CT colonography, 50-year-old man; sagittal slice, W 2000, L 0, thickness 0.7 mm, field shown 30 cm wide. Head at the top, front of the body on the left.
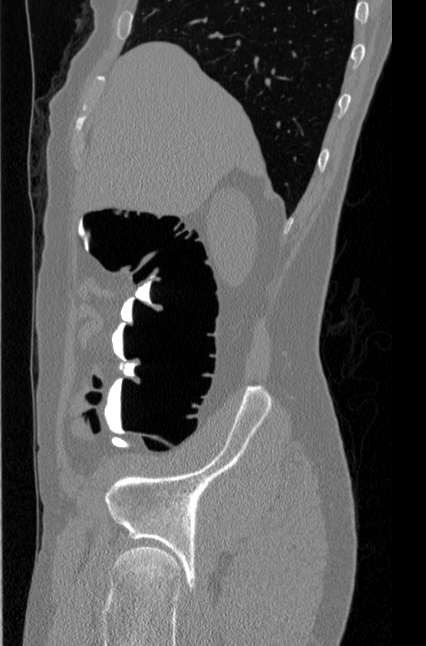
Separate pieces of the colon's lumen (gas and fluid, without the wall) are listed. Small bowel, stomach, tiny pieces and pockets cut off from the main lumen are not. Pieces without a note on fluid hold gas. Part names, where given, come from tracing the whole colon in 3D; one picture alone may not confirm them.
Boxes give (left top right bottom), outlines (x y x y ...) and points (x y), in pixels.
Patient prone (face down): fluid settles along the front wall.
The plane lies 9 cm right of the midline. The open lumen of the colon shows in 2 places.
1. Loop of colon: outline (109 209 116 216 124 211 125 218 131 211 178 218 172 230 183 227 174 237 187 231 186 240 194 231 212 272 217 314 213 331 205 334 213 338 208 357 214 366 212 373 200 375 210 383 201 402 190 404 196 412 184 416 196 419 195 428 176 444 155 433 113 432 105 418 115 381 142 381 124 374 113 350 124 303 133 298 157 313 164 309 160 302 135 297 139 287 162 278 157 265 137 283 133 279 157 249 132 270 131 264 110 270 84 247 81 216); 5.5 cm wide; fluid fills about 10%, contrast-tagged, about 1370 HU, fluid at (78 215 90 249), (135 281 152 302), outline (130 298 135 300 133 303 134 320 132 324 125 325 123 332 125 339 124 354 125 358 128 360 140 360 140 364 138 364 134 370 136 375 125 375 123 370 119 368 120 358 114 352 112 344 112 335 123 320 121 310 124 303) and (104 377 124 432).
2. Loop of colon: (143 437 168 450); 0.7 cm wide.